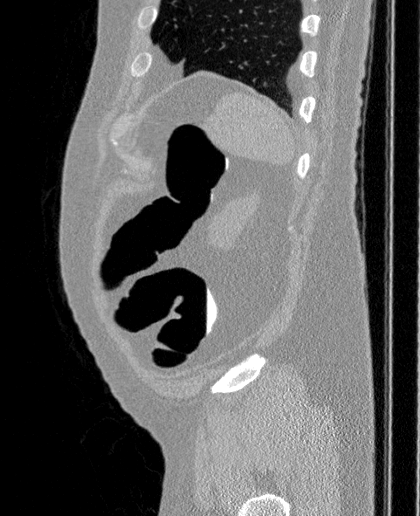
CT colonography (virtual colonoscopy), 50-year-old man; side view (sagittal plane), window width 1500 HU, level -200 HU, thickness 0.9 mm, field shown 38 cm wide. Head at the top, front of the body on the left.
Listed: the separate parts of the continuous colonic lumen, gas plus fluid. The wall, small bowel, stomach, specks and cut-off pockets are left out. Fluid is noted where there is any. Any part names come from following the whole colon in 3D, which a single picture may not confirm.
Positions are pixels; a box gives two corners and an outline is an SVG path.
Patient supine (lying on the back): fluid settles along the posterior wall.
The plane lies 13 cm left of the midline. 2 separate pieces of colon lumen.
Descending colon running into the left colic (splenic) flexure at outline M184 125L199 128L223 155V171L209 189L206 208L174 247L155 250L152 264L125 275L118 285L108 288L102 278V264L117 231L161 197L181 202L171 195L166 169L168 141L176 128Z: 5.0 cm wide, gas, with bright residue at its wall. Sigmoid colon near the descending colon at outline M177 268L202 279L216 304L217 316L210 331L184 354L183 360L173 366H162L154 360L155 349L177 351L158 340V334L167 322L182 317L175 309L184 297L176 295L165 316L136 331L121 326L115 317L120 302L130 296L138 279Z: 3.9 cm wide, 5% of it is fluid, contrast-tagged, about 930 HU, up to 13 mm deep, fluid at x1=204 y1=290 x2=217 y2=333.